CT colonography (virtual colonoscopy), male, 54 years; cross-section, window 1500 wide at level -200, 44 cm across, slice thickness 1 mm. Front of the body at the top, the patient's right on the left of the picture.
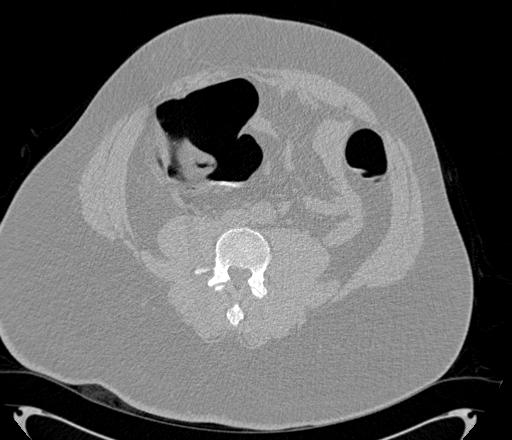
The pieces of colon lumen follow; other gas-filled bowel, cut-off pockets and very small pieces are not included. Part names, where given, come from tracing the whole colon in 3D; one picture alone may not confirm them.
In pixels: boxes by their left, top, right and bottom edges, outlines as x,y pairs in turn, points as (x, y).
Patient supine (lying on the back): fluid settles along the posterior wall.
Height: about 2 cm above the iliac crests. 2 separate pieces of colon lumen.
| Part | Side | Place | Width | Content |
| --- | --- | --- | --- | --- |
| upper cecum or lowest ascending colon | near the midline | outline (234,79,250,83,258,101,236,138,244,134,252,137,262,156,246,179,229,186,212,183,208,176,217,167,216,158,188,136,176,137,165,131,157,107) | 5.1 cm | under 5% fluid, tagged bright, near 300 HU, up to 6 mm deep, fluid at (l=212, t=180, r=241, b=186) |
| descending colon | on the patient's left | (l=346, t=129, r=385, b=176) | 3.1 cm | gas-filled, no fluid |
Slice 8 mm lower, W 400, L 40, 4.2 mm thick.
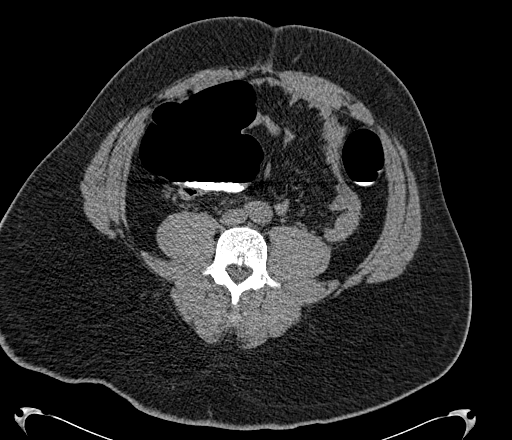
The open lumen of the colon shows in 2 places.
| Part | Side | Place | Width | Content |
| --- | --- | --- | --- | --- |
| cecum | on the patient's right | (l=141, t=82, r=261, b=191) | 6.7 cm | about 5% fluid, contrast-tagged, about 570 HU, up to 10 mm deep, fluid at (l=181, t=180, r=250, b=191) |
| descending colon | on the patient's left | (l=343, t=130, r=382, b=185) | 3.3 cm | 5% of it is fluid, tagged bright, near 440 HU, up to 4 mm deep, fluid at (l=357, t=181, r=370, b=185) |
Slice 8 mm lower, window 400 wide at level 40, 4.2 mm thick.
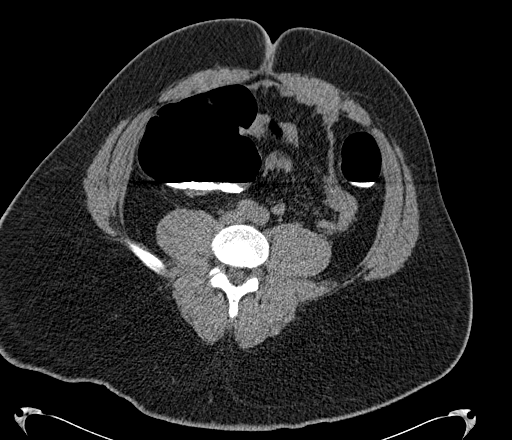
The open lumen of the colon shows in 2 places.
| Part | Side | Place | Width | Content |
| --- | --- | --- | --- | --- |
| cecum | on the patient's right | (l=139, t=86, r=259, b=192) | 7.2 cm | 5% of it is fluid, tagged (500 HU), up to 11 mm deep, fluid at (l=166, t=180, r=251, b=192) |
| descending colon near the sigmoid colon | on the patient's left | (l=342, t=133, r=379, b=186) | 3.2 cm | 5% of it is fluid, contrast-tagged, about 450 HU, up to 6 mm deep, fluid at (l=353, t=180, r=373, b=186) |